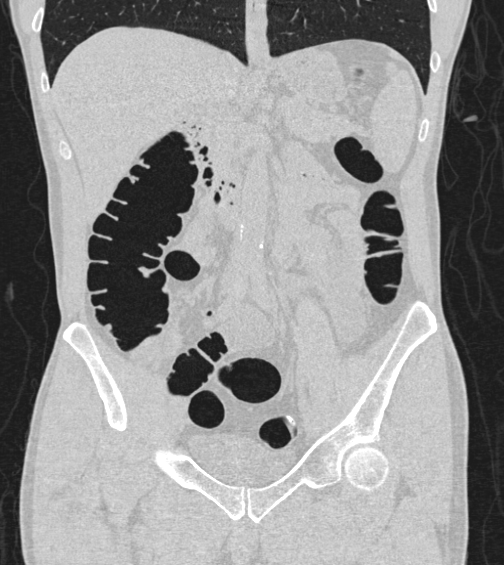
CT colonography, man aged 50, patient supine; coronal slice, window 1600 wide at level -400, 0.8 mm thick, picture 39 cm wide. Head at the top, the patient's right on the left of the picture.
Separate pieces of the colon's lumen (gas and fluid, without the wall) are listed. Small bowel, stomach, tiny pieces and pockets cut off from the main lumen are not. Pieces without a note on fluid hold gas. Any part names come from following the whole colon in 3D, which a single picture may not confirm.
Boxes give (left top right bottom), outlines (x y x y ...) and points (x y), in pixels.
8 separate pieces of colon lumen.
1. Stretch from the ascending colon to the cecum, on the patient's right: outline (171 132 181 134 187 143 182 148 193 157 188 163 197 170 189 185 191 203 175 214 178 232 156 244 161 254 141 253 158 264 136 268 145 278 164 273 160 290 167 295 167 316 153 325 159 332 149 335 177 350 144 362 120 354 113 325 97 318 96 309 106 308 94 305 92 295 108 289 89 290 89 265 99 262 89 256 89 241 92 235 113 240 94 231 95 221 101 214 119 219 106 209 110 201 128 204 114 197 119 183 126 177 138 181 131 169 149 169 141 156); 4.5 cm wide; 5% of it is fluid, untagged (30 HU), fluid at (117 339 177 362).
2. Sigmoid colon, on the patient's right: (189 391 223 427); 2.5 cm wide.
3. Sigmoid colon, near the midline: (219 358 280 402); 3.4 cm wide.
4. Sigmoid colon, near the midline: (260 418 290 447); 1.8 cm wide.
5. Descending colon, on the patient's left: outline (349 137 355 139 361 146 359 149 361 151 367 150 378 163 382 172 378 179 374 181 361 180 347 171 341 164 335 153 335 145 341 139); 2.1 cm wide.
6. Descending colon, on the patient's left: (361 191 402 235); 1.9 cm wide.
7. Junction of the sigmoid and descending colon, on the patient's left: (365 253 402 303); 2.1 cm wide.
8. Descending colon, on the patient's left: outline (370 236 382 237 382 239 386 242 396 241 397 244 393 245 392 247 394 248 392 249 379 250 368 253 368 247 370 244 366 241 366 238); 1.1 cm wide.